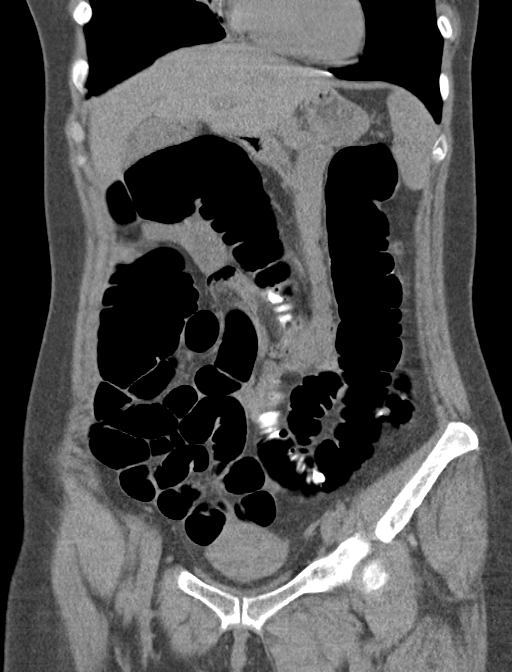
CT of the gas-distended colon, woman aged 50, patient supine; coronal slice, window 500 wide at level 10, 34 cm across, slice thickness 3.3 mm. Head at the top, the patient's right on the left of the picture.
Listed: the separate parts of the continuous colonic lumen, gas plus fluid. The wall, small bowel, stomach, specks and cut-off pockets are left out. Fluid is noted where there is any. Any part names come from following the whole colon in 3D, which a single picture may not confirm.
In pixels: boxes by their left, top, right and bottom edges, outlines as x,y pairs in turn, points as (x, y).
8 separate pieces of colon lumen.
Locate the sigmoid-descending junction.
On the patient's left, (l=390, t=396, r=408, b=422), 0.9 cm wide.
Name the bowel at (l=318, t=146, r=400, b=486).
Left colic (splenic) flexure running into the transverse colon, 3.7 cm wide, gas-filled; some tagged residue lies along the wall.
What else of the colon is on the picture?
Cecum, on the patient's right, (l=99, t=251, r=196, b=387), 4.5 cm wide.
Hepatic flexure, on the patient's right, (l=109, t=184, r=132, b=219), 1.2 cm wide.
Transverse colon running into the hepatic flexure, on the patient's right, outline (207,136,237,146,257,173,280,251,263,266,247,268,238,259,235,251,239,243,229,244,224,239,231,228,215,229,217,217,206,219,201,213,205,205,202,195,192,200,188,214,171,222,141,216,138,211,125,178,128,170,156,152), 4.3 cm wide, a trace of fluid.
Transverse colon, near the midline, outline (266,414,276,415,275,429,284,433,292,447,288,456,298,455,299,457,296,464,297,477,287,483,272,477,260,454,258,439,262,435,262,429,259,420,262,415), 2.0 cm wide, both gas and fluid.
Transverse colon, near the midline, outline (280,263,280,265,283,266,286,270,284,277,280,280,274,281,273,284,261,284,259,281,259,276,261,273,265,270,270,269,271,267,279,266), 1.0 cm wide.
Sigmoid colon, on the patient's left, outline (325,373,334,373,338,382,334,395,330,392,327,394,330,405,327,407,321,401,317,403,322,414,320,416,314,414,311,417,313,421,318,423,318,429,314,434,297,434,290,425,290,417,294,410,292,407,294,391,298,387,304,386,305,379,313,376,319,378), 1.7 cm wide.